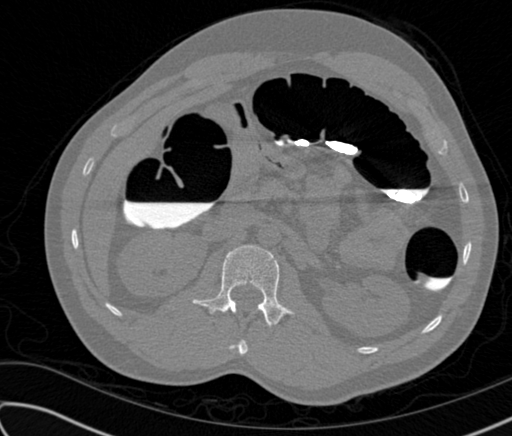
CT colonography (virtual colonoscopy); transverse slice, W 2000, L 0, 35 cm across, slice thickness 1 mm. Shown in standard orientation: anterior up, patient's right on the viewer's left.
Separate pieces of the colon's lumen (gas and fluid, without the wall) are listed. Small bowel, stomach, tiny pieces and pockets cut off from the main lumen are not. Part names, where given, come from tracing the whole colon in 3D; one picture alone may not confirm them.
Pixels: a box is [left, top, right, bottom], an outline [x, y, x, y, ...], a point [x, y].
The fluid lies against the back wall of the bowel, so the patient is supine.
Level: about 9 cm above the top of the iliac crests. Colon lumen: 3 pieces.
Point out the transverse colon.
Stretch from the transverse colon to the ascending colon, on the patient's right, [125, 114, 230, 228], 3.3 cm wide, fluid fills about 25%, contrast-tagged, about 940 HU, up to 21 mm deep, fluid at [125, 199, 212, 228]; on the patient's left, outline [292, 74, 318, 77, 323, 88, 329, 78, 345, 80, 349, 88, 360, 89, 394, 113, 426, 155, 429, 182, 421, 198, 405, 203, 381, 191, 354, 164, 362, 150, 357, 146, 353, 154, 348, 154, 333, 149, 326, 143, 324, 127, 318, 138, 306, 146, 277, 143, 274, 131, 254, 111, 253, 98, 267, 81, 281, 78, 290, 87], 4.2 cm wide, 10% of it is fluid, contrast-tagged, about 2280 HU, up to 12 mm deep, fluid at [277, 134, 309, 146], [326, 140, 356, 154] and [380, 186, 426, 203].
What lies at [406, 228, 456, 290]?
Descending colon, 3.1 cm wide, about 10% fluid, tagged bright, near 980 HU, up to 11 mm deep, fluid at [427, 275, 452, 290].
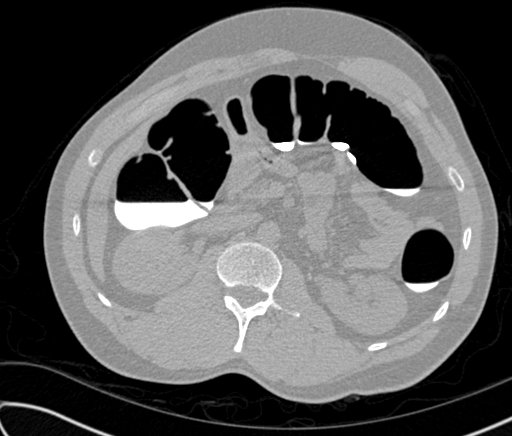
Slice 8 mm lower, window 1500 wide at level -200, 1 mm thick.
The open lumen of the colon shows in 4 places.
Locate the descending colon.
On the patient's left, [402, 230, 452, 291], 3.3 cm wide, 10% of it is fluid, tagged (980 HU), up to 8 mm deep, fluid at [406, 280, 437, 291].
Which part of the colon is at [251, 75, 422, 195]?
Transverse colon, 4.0 cm wide, 5% of it is fluid, tagged bright, near 980 HU, up to 7 mm deep, fluid at [274, 139, 306, 150], [332, 142, 348, 149], [347, 152, 355, 162] and [385, 186, 418, 195].
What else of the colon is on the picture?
Hepatic flexure running into the ascending colon, on the patient's right, [116, 154, 189, 229], 3.9 cm wide, fluid fills about 45%, tagged bright, near 950 HU, up to 21 mm deep, fluid at [116, 199, 189, 229].
Transverse colon running into the hepatic flexure, on the patient's right, outline [189, 99, 207, 106, 209, 109, 202, 114, 214, 116, 214, 125, 222, 129, 227, 139, 224, 153, 230, 156, 211, 207, 196, 218, 191, 218, 191, 201, 195, 198, 171, 169, 168, 161, 172, 155, 163, 154, 173, 137, 169, 136, 160, 149, 153, 148, 148, 140, 152, 126], 3.7 cm wide, 5% of it is fluid, tagged (950 HU), up to 14 mm deep, fluid at [191, 199, 212, 218].
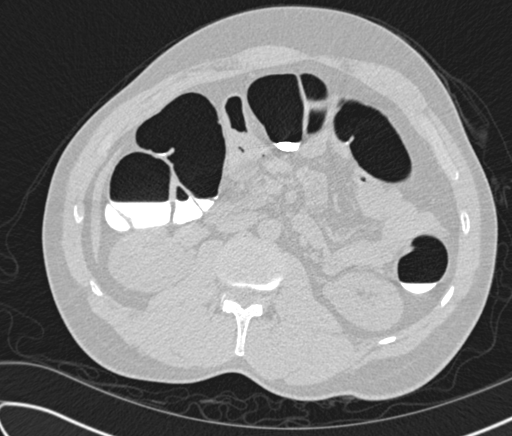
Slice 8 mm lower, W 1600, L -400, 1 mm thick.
Colon lumen: 7 pieces.
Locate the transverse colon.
Transverse colon running into the hepatic flexure, on the patient's right, outline [188, 93, 201, 95, 213, 107, 224, 144, 212, 203, 194, 219, 192, 198, 196, 195, 180, 180, 168, 158, 175, 148, 158, 152, 140, 146, 136, 139, 144, 122], 3.8 cm wide, fluid fills about 5%, tagged (950 HU), up to 16 mm deep, fluid at [192, 196, 214, 219]; near the midline, [248, 74, 302, 150], 3.3 cm wide, 5% of it is fluid, tagged bright, near 3070 HU, up to 7 mm deep, fluid at [275, 141, 298, 150]; on the patient's left, [301, 74, 325, 98], 1.3 cm wide, gas only; on the patient's left, [308, 112, 323, 132], 0.9 cm wide, filled with gas; on the patient's left, outline [347, 102, 370, 107, 387, 120, 409, 159, 410, 168, 405, 177, 388, 181, 374, 176, 359, 164, 350, 147, 354, 135, 342, 140, 335, 129, 335, 117], 3.3 cm wide, no fluid.
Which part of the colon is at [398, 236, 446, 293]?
Descending colon, 2.8 cm wide, fluid fills about 15%, tagged (970 HU), up to 9 mm deep, fluid at [402, 281, 435, 293].
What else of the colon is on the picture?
Hepatic flexure running into the ascending colon, on the patient's right, [110, 153, 189, 230], 4.0 cm wide, 45% of it is fluid, tagged (950 HU), up to 23 mm deep, fluid at [110, 198, 189, 230].